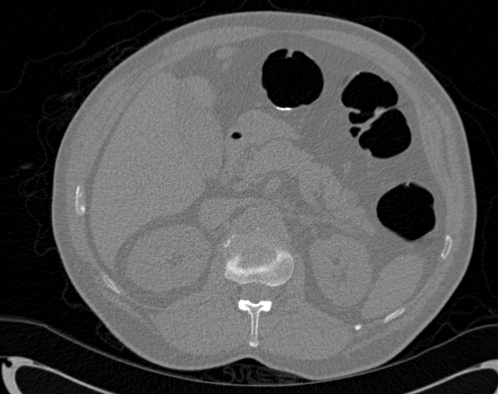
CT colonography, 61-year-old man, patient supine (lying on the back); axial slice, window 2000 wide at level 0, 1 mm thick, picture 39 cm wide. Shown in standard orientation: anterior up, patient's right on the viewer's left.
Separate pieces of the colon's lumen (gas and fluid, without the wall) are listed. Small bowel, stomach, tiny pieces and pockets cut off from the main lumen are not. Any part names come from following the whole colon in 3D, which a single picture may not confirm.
Boxes give (left top right bottom), outlines (x y x y ...) and points (x y), in pixels.
Height: about 10 cm above the top of the iliac crests. 4 separate pieces of colon lumen.
1. Transverse colon, on the patient's left: (262 49 322 111); 3.8 cm wide; a little fluid, tagged bright, near 640 HU, up to 5 mm deep, fluid at (277 106 293 111).
2. Transverse colon, on the patient's left: outline (360 73 373 74 389 83 397 96 394 104 386 107 377 105 370 117 362 122 352 122 350 113 359 114 361 110 345 105 342 101 342 94 349 83); 2.8 cm wide; no fluid.
3. Transverse colon near the left colic (splenic) flexure, on the patient's left: (359 109 410 157); 3.0 cm wide; no fluid.
4. Descending colon, on the patient's left: (377 184 434 239); 3.7 cm wide; gas only.